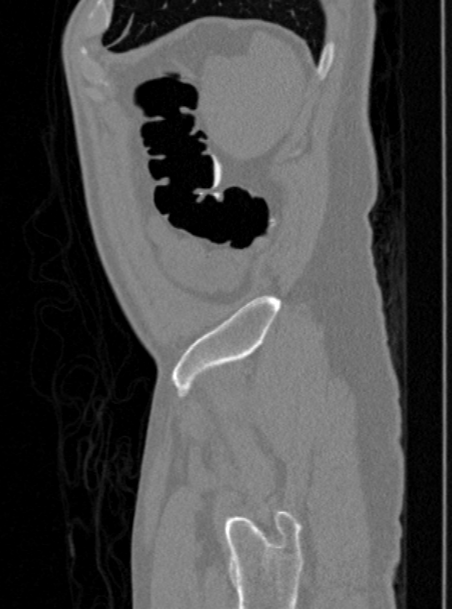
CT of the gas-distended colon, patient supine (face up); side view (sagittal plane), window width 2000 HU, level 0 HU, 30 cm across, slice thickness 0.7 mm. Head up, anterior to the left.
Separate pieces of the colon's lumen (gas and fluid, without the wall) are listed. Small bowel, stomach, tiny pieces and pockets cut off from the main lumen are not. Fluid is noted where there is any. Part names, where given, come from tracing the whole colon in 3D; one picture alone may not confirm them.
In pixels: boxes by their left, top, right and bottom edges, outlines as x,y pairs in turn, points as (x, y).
The plane lies 13 cm left of the midline. The open lumen of the colon shows in one place.
1. Descending colon near the left colic (splenic) flexure: outline (172,74,196,91,195,108,178,110,193,117,188,134,205,135,197,138,205,147,200,154,211,159,211,186,195,187,194,201,200,204,208,194,222,202,232,187,264,200,266,227,246,247,175,227,170,214,156,206,156,187,168,185,170,178,153,177,149,161,166,155,148,152,142,128,166,118,148,116,136,102,136,90); 3.1 cm wide; gas, with bright residue at its wall.